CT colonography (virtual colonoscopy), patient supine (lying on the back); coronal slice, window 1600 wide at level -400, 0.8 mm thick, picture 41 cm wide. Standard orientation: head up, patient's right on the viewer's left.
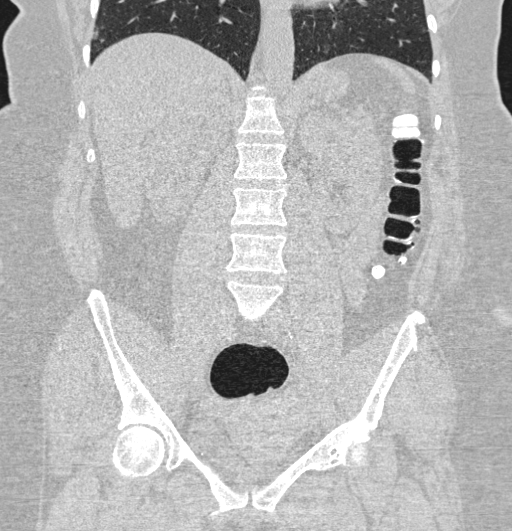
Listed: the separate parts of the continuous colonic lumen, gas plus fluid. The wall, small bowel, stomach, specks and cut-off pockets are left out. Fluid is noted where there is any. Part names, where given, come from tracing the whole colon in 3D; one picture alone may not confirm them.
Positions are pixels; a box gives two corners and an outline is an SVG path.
The open lumen of the colon shows in 6 places.
1. Colonic loop, near the midline: x1=211 y1=344 x2=287 y2=397; 4.0 cm wide.
2. Colonic loop, on the patient's left: outline M410 239L414 240L412 248H407L405 251L400 252L397 255L394 253L390 254L386 252L384 249L385 241L405 245Z; 1.0 cm wide; gas, with bright residue at its wall.
3. Colonic loop, on the patient's left: x1=385 y1=218 x2=414 y2=238; 1.4 cm wide.
4. Colonic loop, on the patient's left: x1=389 y1=186 x2=419 y2=215; 2.1 cm wide.
5. Colonic loop, on the patient's left: x1=392 y1=114 x2=419 y2=136; 1.8 cm wide; fluid-filled, almost no gas, contrast-tagged, about 780 HU.
6. Colonic loop, on the patient's left: x1=393 y1=139 x2=422 y2=183; 1.9 cm wide; gas-filled; some tagged residue lies along the wall.